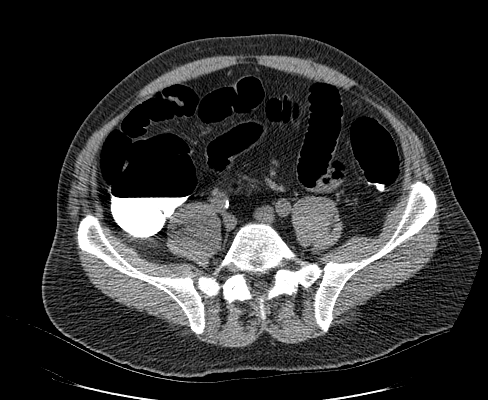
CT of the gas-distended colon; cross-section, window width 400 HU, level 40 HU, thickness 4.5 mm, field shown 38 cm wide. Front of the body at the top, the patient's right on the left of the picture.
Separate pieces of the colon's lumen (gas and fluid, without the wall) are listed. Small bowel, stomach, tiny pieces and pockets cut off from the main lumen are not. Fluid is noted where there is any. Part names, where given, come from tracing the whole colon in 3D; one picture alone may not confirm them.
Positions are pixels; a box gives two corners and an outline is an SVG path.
Position: supine (face up), as the fluid layers on the back side.
The slice lies about 4 cm below the top of the iliac crests. The open lumen of the colon shows in 3 places.
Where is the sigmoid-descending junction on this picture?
On the patient's left, x1=352 y1=119 x2=397 y2=182, 3.0 cm wide, gas, with bright residue at its wall.
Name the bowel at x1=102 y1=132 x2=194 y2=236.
Cecum near the ascending colon, 4.8 cm wide, about 35% fluid, tagged bright, near 1120 HU, up to 33 mm deep, fluid at x1=113 y1=195 x2=186 y2=236.
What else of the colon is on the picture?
Sigmoid colon, near the midline, x1=268 y1=102 x2=279 y2=117, 0.9 cm wide.